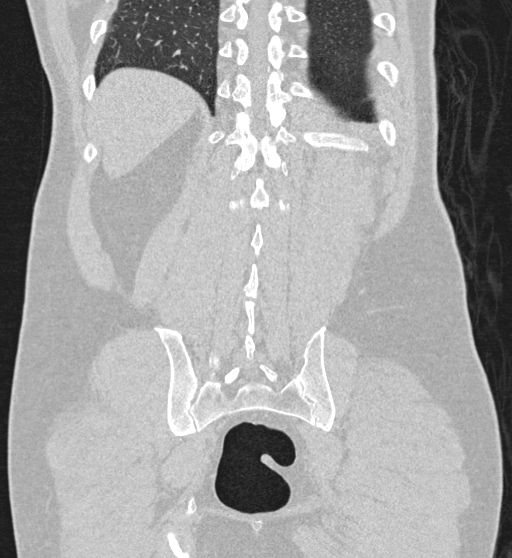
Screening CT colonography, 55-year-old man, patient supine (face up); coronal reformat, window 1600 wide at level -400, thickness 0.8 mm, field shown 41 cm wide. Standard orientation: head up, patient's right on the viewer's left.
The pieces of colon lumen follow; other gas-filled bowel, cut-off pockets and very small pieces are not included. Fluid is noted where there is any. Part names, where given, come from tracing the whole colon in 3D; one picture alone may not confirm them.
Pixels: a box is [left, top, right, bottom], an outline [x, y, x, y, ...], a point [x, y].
Colon lumen: one piece.
1. Colon, near the midline: [215, 422, 294, 512]; 4.4 cm wide.